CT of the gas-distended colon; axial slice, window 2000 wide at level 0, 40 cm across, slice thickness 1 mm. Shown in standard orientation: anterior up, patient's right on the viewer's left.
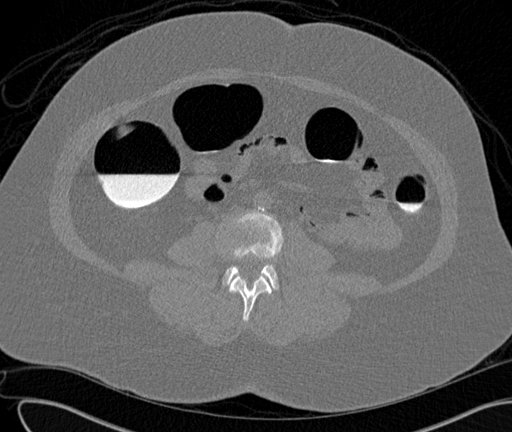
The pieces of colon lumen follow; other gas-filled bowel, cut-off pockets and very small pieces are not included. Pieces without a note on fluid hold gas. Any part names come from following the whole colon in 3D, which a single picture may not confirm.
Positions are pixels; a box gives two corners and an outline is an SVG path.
Patient supine (lying on the back): fluid settles along the back wall.
The slice lies about 3 cm above the top of the iliac crests. 4 separate pieces of colon lumen.
1. Ascending colon, on the patient's right: x1=95 y1=121 x2=179 y2=208; 5.6 cm wide; 40% of it is fluid, tagged bright, near 850 HU, up to 29 mm deep, fluid at x1=99 y1=172 x2=177 y2=208.
2. Transverse colon, on the patient's right: x1=173 y1=84 x2=262 y2=150; 5.0 cm wide; gas-filled; some tagged residue lies along the wall.
3. Transverse colon, on the patient's left: x1=306 y1=108 x2=357 y2=162; 3.9 cm wide; under 5% fluid, tagged bright, near 1000 HU, up to 4 mm deep, fluid at x1=321 y1=158 x2=334 y2=162.
4. Descending colon, on the patient's left: x1=396 y1=177 x2=424 y2=214; 2.1 cm wide; about 30% fluid, contrast-tagged, about 810 HU, up to 11 mm deep, fluid at x1=398 y1=201 x2=421 y2=214.